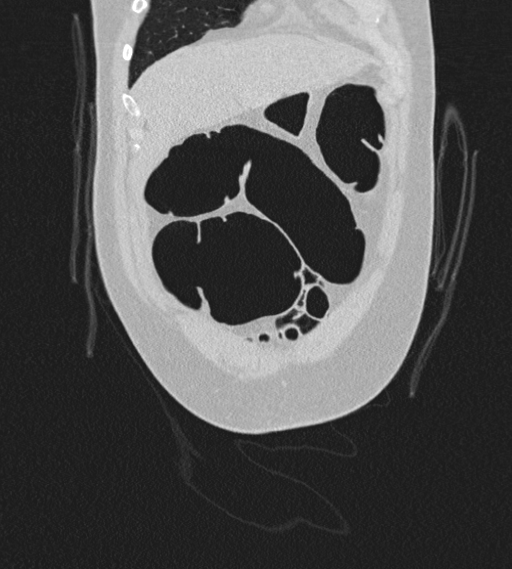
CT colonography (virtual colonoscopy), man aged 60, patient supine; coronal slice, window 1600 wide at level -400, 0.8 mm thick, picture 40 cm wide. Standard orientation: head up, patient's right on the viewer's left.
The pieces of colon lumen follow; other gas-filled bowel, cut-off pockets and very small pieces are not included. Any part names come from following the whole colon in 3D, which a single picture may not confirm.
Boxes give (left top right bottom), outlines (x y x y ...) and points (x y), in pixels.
The open lumen of the colon shows in 4 places.
1. Colon, across the midline: outline (236 125 297 147 344 196 354 228 364 240 360 267 352 280 330 281 314 270 283 228 247 199 250 159 238 174 236 194 230 199 226 194 223 203 213 210 182 216 171 210 162 213 147 202 147 182 172 147 193 135 204 134 209 139 211 132 220 133 225 127); 5.5 cm wide; filled with gas.
2. Colon, across the midline: (153 212 300 324); 7.5 cm wide; gas only.
3. Colon, on the patient's left: (286 329 297 339); 0.8 cm wide; filled with gas.
4. Colon, on the patient's left: (316 84 384 191); 4.3 cm wide; gas only.